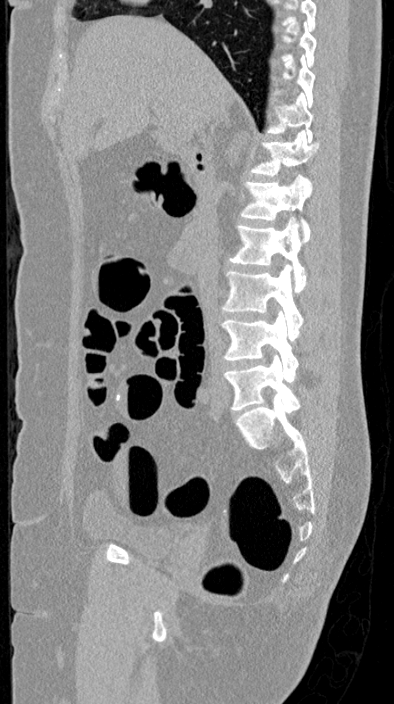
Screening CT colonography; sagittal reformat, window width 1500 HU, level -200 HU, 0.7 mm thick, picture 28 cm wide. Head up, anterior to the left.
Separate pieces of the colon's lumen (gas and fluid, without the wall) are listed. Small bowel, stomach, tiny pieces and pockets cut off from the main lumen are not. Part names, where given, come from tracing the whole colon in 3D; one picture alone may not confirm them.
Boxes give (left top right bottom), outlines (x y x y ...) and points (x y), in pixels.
The fluid lies against the anterior wall of the bowel, so the patient is prone.
The plane lies 2 cm right of the midline. The open lumen of the colon shows in 7 places.
Transverse colon at (91 258 149 311): 3.2 cm wide, fluid fills about 5%, untagged (-10 HU), up to 6 mm deep, fluid at (91 273 99 292). Sigmoid colon at (110 447 157 515): 3.0 cm wide, 30% of it is fluid, not tagged, about 20 HU, up to 15 mm deep, fluid at (110 450 130 506). Sigmoid colon at (118 375 161 419): 2.8 cm wide, fluid fills about 15%, not tagged, about 0 HU, up to 8 mm deep, fluid at (118 384 129 418). Hepatic flexure at outline (147 163 158 164 162 175 168 172 170 163 178 165 182 180 195 194 194 204 188 212 180 216 171 215 163 207 165 199 161 192 157 198 153 189 136 190 135 182 140 180 136 173): 2.1 cm wide, gas only. Sigmoid colon at (166 478 208 516): 2.1 cm wide, filled with gas. Rectum at (203 565 241 594): 1.9 cm wide, no fluid. Rectosigmoid region at (230 478 290 570): 3.5 cm wide, filled with gas.